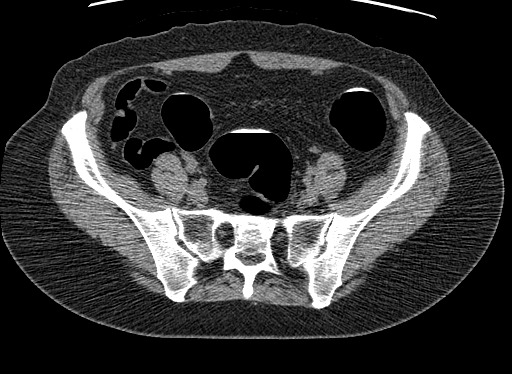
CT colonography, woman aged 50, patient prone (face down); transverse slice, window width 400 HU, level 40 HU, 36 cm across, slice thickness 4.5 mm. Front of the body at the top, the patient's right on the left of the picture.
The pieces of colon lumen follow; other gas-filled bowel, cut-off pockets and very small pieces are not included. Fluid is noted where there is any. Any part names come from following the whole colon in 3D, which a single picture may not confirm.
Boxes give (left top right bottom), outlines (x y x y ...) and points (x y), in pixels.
The slice lies about 4 cm below the iliac crests. 4 separate pieces of colon lumen.
1. Sigmoid colon, on the patient's right: (163 95 210 149); 2.9 cm wide.
2. Sigmoid colon, near the midline: (212 134 290 200); 3.0 cm wide; gas-filled; some tagged residue lies along the wall.
3. Upper rectum or lowest sigmoid colon, near the midline: (246 201 263 208); 0.5 cm wide.
4. Sigmoid colon, on the patient's left: (332 92 383 148); 3.3 cm wide; gas, with bright residue at its wall.